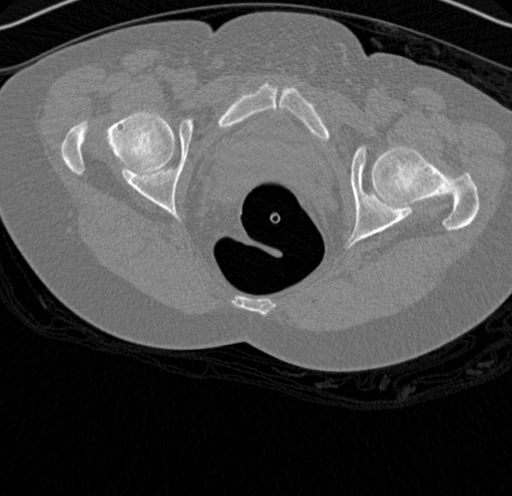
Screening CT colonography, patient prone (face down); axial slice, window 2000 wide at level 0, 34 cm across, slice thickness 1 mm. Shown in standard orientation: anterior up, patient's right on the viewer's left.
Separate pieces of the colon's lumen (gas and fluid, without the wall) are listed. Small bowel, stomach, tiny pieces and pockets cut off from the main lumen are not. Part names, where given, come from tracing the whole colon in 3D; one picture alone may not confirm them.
Positions are pixels; a box gives two corners and an outline is an SVG path.
Height: about 13 cm below the iliac crests. The open lumen of the colon shows in one place.
| Part | Side | Place | Width | Content |
| --- | --- | --- | --- | --- |
| rectum near the sigmoid colon | near the midline | outline M262 185L281 186L294 196L319 233L323 254L319 263L298 281L273 292L256 294L232 284L214 252L217 242L228 238L275 258L283 256L280 249L251 237L242 222L247 196Z | 3.8 cm | gas-filled, no fluid |